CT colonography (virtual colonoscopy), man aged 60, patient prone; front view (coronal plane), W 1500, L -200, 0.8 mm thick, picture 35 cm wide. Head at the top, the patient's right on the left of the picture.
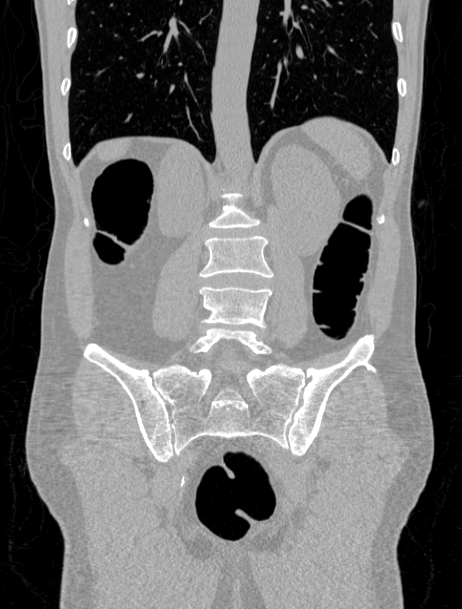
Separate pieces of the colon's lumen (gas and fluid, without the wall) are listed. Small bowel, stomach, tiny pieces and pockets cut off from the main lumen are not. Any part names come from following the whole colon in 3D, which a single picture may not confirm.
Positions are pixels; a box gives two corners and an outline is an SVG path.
5 separate pieces of colon lumen.
1. Loop of colon, on the patient's right: x1=92 y1=160 x2=152 y2=244; 4.2 cm wide; gas only.
2. Loop of colon, on the patient's right: outline M97 233L108 237L115 244L124 250L122 253V259L117 263L111 264L107 263L99 256L94 246V239Z; 1.6 cm wide; gas only.
3. Rectum, near the midline: x1=196 y1=453 x2=275 y2=540; 3.2 cm wide; no fluid.
4. Loop of colon, on the patient's left: x1=313 y1=224 x2=369 y2=338; 3.3 cm wide; gas-filled, no fluid.
5. Loop of colon, on the patient's left: x1=343 y1=195 x2=371 y2=229; 1.9 cm wide; gas-filled, no fluid.